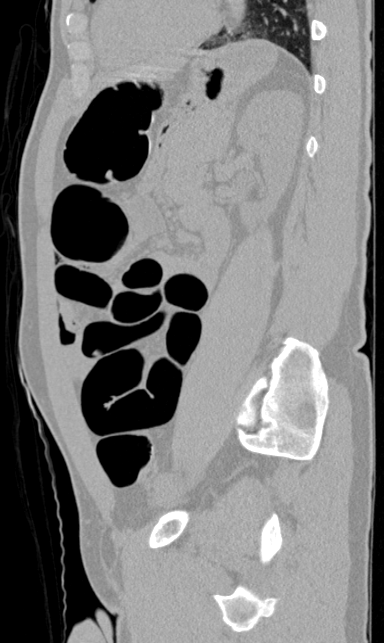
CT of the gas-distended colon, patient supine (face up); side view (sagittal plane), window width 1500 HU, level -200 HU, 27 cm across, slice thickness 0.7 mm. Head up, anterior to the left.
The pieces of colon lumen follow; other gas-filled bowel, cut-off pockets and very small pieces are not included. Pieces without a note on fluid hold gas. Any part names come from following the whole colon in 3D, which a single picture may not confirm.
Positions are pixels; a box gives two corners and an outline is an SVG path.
The plane lies 4 cm left of the midline. The open lumen of the colon shows in 3 places.
1. Transverse colon: x1=51 y1=186 x2=127 y2=261; 4.6 cm wide.
2. Transverse colon: x1=64 y1=82 x2=160 y2=182; 4.5 cm wide.
3. Sigmoid colon: x1=97 y1=435 x2=153 y2=486; 2.9 cm wide.